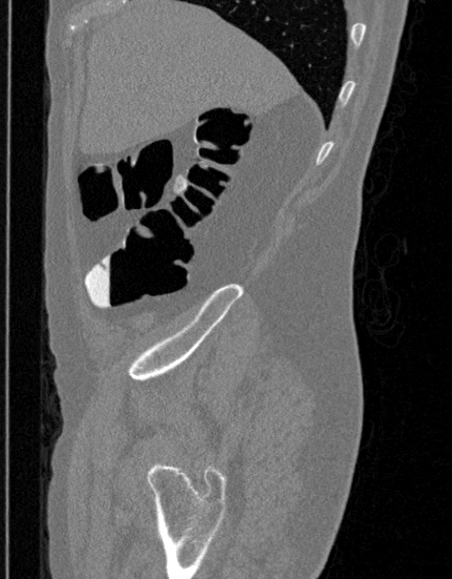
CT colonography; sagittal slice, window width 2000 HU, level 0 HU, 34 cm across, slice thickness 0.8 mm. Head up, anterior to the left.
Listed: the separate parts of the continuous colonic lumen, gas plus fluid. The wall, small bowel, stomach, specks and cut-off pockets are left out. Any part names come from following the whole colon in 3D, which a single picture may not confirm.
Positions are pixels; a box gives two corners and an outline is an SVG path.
Position: prone (face down), as the fluid layers on the front side.
The plane lies 13 cm right of the midline. Colon lumen: 7 pieces.
Loop of colon at x1=78 y1=167 x2=117 y2=220: 2.6 cm wide, no fluid. Loop of colon at outline M161 209L173 216L192 247L187 262L172 261L186 271V283L173 291L143 293L116 305H95L84 284L87 273L107 255L125 250L122 242L131 229L144 239L154 237L141 221L150 211Z: 4.1 cm wide, fluid fills about 15%, contrast-tagged, about 790 HU, up to 21 mm deep, fluid at x1=84 y1=255 x2=111 y2=306. Loop of colon at outline M162 140H167L171 145L172 165L170 177L163 185L160 197L153 205L146 207L147 194L139 190L140 207L126 208L123 177L119 172L118 163L121 160L126 163L129 157V165L133 168L142 149Z: 2.7 cm wide, gas-filled; some tagged residue lies along the wall. Loop of colon at outline M177 197L180 198L190 210L200 215V220L196 221L192 225H187L173 209L171 203L174 202Z: 1.1 cm wide, filled with gas. Loop of colon at outline M190 186L195 190L201 192L205 197L213 201V203L210 206V211L206 214H203L185 196V192L188 190V187Z: 1.1 cm wide, gas, with bright residue at its wall. Loop of colon at outline M195 165L207 171L209 168H212L226 175V181L221 179L217 182L220 186L224 188L217 196H215L210 190L205 187L190 181L188 175L190 169Z: 1.4 cm wide, no fluid. Loop of colon at outline M216 108H225L236 115H245L246 118L242 124L245 127L250 125L247 140L242 144L233 143L229 146L230 149L237 150V159L233 163H220L201 156V148L214 151L220 148L212 141L200 139L196 142L193 139V132L208 121L207 118L200 120L199 118L203 113Z: 2.7 cm wide, almost all gas.